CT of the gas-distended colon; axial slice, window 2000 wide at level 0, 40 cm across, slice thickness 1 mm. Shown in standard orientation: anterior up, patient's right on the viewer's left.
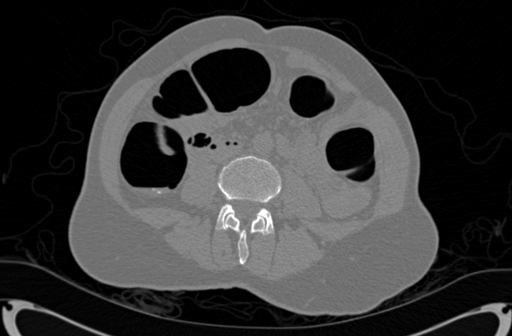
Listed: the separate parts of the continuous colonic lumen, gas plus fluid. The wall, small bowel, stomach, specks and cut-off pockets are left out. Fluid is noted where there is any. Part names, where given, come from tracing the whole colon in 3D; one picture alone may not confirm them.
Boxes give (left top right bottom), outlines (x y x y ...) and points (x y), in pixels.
Position: supine, as the fluid layers on the back side.
Height: about 2 cm above the iliac crests. 5 separate pieces of colon lumen.
1. Ascending colon near the right colic (hepatic) flexure, on the patient's right: (121 122 186 195); 3.6 cm wide; about 10% fluid, untagged (20 HU), up to 8 mm deep, fluid at (134 186 172 195).
2. Transverse colon running into the right colic (hepatic) flexure, on the patient's right: (153 70 206 117); 2.8 cm wide.
3. Transverse colon, near the midline: (192 48 269 111); 4.5 cm wide.
4. Transverse colon, on the patient's left: (290 76 333 116); 2.8 cm wide.
5. Descending colon, on the patient's left: (326 128 374 180); 3.0 cm wide.
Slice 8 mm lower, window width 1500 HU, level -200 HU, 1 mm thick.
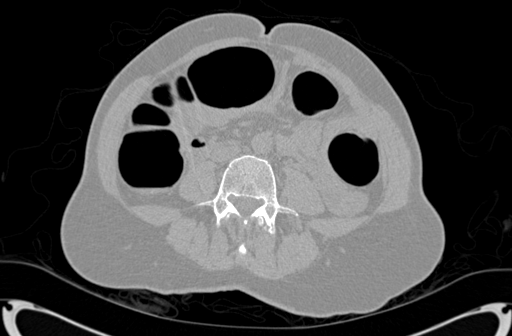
The open lumen of the colon shows in 7 places.
1. Ascending colon near the right colic (hepatic) flexure, on the patient's right: (119 130 182 195); 4.7 cm wide; 10% of it is fluid, untagged (0 HU), up to 8 mm deep, fluid at (134 186 169 195).
2. Ascending colon, on the patient's right: (132 104 169 124); 1.5 cm wide.
3. Cecum-ascending junction, on the patient's right: (153 85 171 105); 1.2 cm wide.
4. Right colic (hepatic) flexure, on the patient's right: (178 77 192 100); 0.9 cm wide.
5. Transverse colon, near the midline: (188 47 273 107); 4.7 cm wide.
6. Transverse colon, on the patient's left: (292 72 337 114); 2.9 cm wide.
7. Descending colon, on the patient's left: (329 134 377 185); 3.3 cm wide.
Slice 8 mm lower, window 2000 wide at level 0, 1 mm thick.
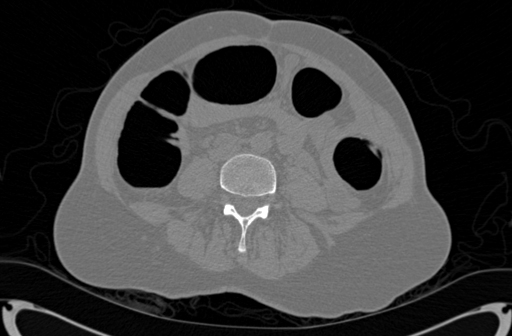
Colon lumen: 5 pieces.
1. Ascending colon, on the patient's right: (118 101 180 194); 4.3 cm wide; a trace of fluid.
2. Ascending colon near the cecum, on the patient's right: (141 71 189 115); 2.9 cm wide.
3. Transverse colon, near the midline: (193 46 275 103); 4.5 cm wide.
4. Transverse colon, on the patient's left: (292 68 341 116); 3.3 cm wide.
5. Descending colon, on the patient's left: (334 138 380 189); 3.0 cm wide.